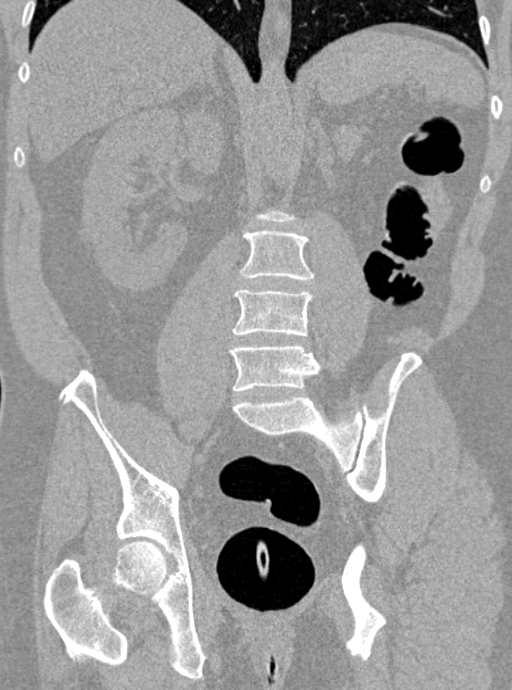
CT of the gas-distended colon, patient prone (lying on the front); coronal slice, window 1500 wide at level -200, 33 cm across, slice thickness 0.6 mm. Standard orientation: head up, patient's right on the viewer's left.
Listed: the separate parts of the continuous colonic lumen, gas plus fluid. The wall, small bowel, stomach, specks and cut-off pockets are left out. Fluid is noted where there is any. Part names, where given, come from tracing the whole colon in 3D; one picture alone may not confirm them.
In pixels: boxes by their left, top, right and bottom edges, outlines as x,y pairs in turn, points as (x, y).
Colon lumen: 5 pieces.
1. Rectum, near the midline: (l=217, t=528, r=313, b=610) (without the non-lumen island at outline (260,538,263,539,267,544,270,556,270,568,268,576,264,581,262,581,258,576,255,563,255,545,257,540)); 2.9 cm wide; gas-filled; some tagged residue lies along the wall.
2. Sigmoid colon near the rectum, near the midline: outline (243,457,255,457,272,466,287,466,304,475,318,498,314,521,297,524,275,516,271,511,272,500,268,497,256,500,226,494,220,484,220,474,225,466); 2.9 cm wide.
3. Descending colon, on the patient's left: outline (374,251,387,256,395,264,402,264,400,268,394,267,391,269,387,282,392,283,399,274,402,279,408,275,409,278,414,278,411,283,412,287,419,283,422,288,418,297,409,299,404,303,396,303,394,296,382,299,370,291,371,288,366,279,364,266); 1.7 cm wide.
4. Descending colon, on the patient's left: (l=382, t=189, r=431, b=258); 2.2 cm wide.
5. Descending colon, on the patient's left: (l=402, t=118, r=463, b=174); 2.4 cm wide.